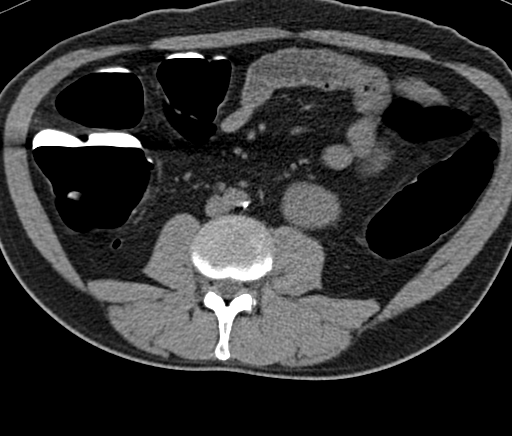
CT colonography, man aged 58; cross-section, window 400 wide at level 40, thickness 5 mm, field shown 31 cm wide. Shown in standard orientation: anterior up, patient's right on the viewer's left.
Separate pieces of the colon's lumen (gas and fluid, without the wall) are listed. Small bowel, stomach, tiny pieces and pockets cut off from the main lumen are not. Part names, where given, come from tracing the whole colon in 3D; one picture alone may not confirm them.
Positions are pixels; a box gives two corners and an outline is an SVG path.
Position: prone (lying on the front), as the fluid layers on the anterior side.
The slice lies about 2 cm above the iliac crests. Colon lumen: 7 pieces.
1. Colon, on the patient's right: outline M46 130L81 142L94 133L127 134L138 142L139 157L132 161L144 177L143 183L138 200L120 223L104 226L94 221L88 208L95 197L93 193L75 187L65 188L64 194L55 191L35 155V138Z; 3.6 cm wide; about 20% fluid, contrast-tagged, about 940 HU, up to 12 mm deep, fluid at x1=34 y1=130 x2=139 y2=149.
2. Colon, on the patient's right: x1=57 y1=69 x2=141 y2=126; 3.4 cm wide; 5% of it is fluid, tagged bright, near 520 HU, up to 4 mm deep, fluid at x1=101 y1=69 x2=129 y2=74.
3. Colon, on the patient's right: outline M62 202L71 204L77 210L84 222L82 226L73 227L64 219L59 208V205Z; 1.0 cm wide; no fluid.
4. Colon, near the midline: x1=158 y1=53 x2=229 y2=119; 3.0 cm wide; 5% of it is fluid, tagged (520 HU), up to 5 mm deep, fluid at x1=166 y1=53 x2=202 y2=60.
5. Colon, near the midline: outline M172 118L178 120L186 118L202 125L211 126L212 129L205 137L197 139L185 133Z; 1.0 cm wide; gas only.
6. Colon, on the patient's left: outline M479 139L493 144L492 155L487 158L490 172L461 215L426 244L392 256L375 250L368 236L370 225L388 204L417 183L424 173Z; 3.4 cm wide; no fluid.
7. Colon, on the patient's left: outline M403 109L404 111H408L409 114L416 116L431 114L434 112L445 115H456L460 118L461 123L459 126L453 128L440 130L427 135H417L411 132L412 130L407 118L405 116H399L398 114Z; 1.2 cm wide; gas-filled, no fluid.